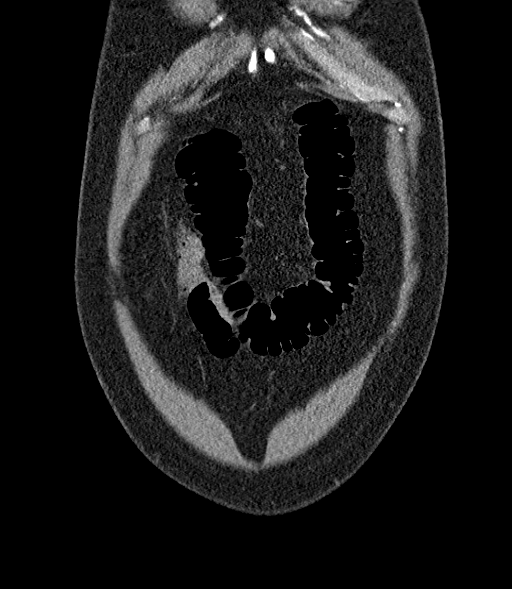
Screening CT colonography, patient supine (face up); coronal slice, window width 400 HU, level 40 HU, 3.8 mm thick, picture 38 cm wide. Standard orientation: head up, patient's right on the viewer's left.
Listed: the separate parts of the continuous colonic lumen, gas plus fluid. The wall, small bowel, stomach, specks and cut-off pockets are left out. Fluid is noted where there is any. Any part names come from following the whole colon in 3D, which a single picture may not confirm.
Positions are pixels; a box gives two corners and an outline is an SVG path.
The open lumen of the colon shows in 4 places.
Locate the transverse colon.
On the patient's right, outline M213 131L238 140V148L229 154L243 158V166L236 169L244 171L250 180L244 203L245 221L240 226L242 234L218 239H238L240 244L233 248L239 251L215 258L209 256L205 235L197 222L203 213L194 211L197 202H189L186 196L187 187L200 184L197 180L187 181L197 170L183 177L176 165L181 151Z, 3.7 cm wide; on the patient's right, x1=214 y1=258 x2=241 y2=275, 1.1 cm wide; on the patient's right, x1=226 y1=283 x2=251 y2=306, 1.6 cm wide; on the patient's left, outline M326 102L333 117L345 119L331 129L346 128L353 142L351 152H335L341 161L351 157L353 168L337 174L347 185L334 187L352 202L336 207L333 215L351 212L356 218L354 227L342 230L357 231L343 242L360 241L361 251L350 253L360 256L352 263L360 265L359 273L346 283L348 296L334 319L322 318L323 332L313 333L307 320L301 346L294 347L288 337L289 349L279 339V352L271 353L267 343L260 352L245 334L252 307L266 306L273 323L278 318L273 302L284 301L289 289L312 282L337 295L333 281L317 274V265L328 259L313 253L317 242L306 215L312 176L305 161L311 156L302 154L300 138L310 134L301 132L310 121L294 117L303 106Z, 2.6 cm wide.